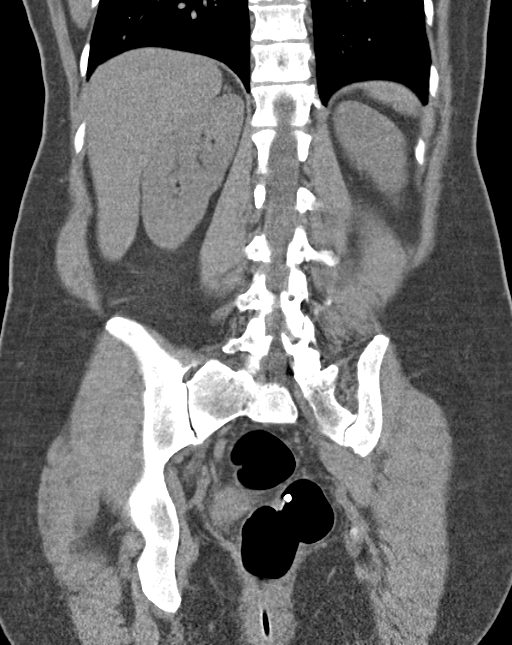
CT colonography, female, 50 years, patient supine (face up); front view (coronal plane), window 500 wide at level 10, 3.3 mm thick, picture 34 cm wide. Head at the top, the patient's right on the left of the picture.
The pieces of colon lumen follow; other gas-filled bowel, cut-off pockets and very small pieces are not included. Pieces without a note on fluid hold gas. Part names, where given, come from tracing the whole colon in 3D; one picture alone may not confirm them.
Boxes give (left top right bottom), outlines (x y x y ...) and points (x y), in pixels.
2 separate pieces of colon lumen.
1. Rectosigmoid region, near the midline: (233 432 294 487); 3.1 cm wide.
2. Rectum, near the midline: outline (301 480 317 486 328 504 332 514 329 529 314 541 299 540 289 565 279 576 251 572 245 565 242 550 246 522 258 509 267 507 274 510 280 525 285 518 284 508 292 501 290 491 284 494); 3.4 cm wide; gas, with bright residue at its wall.